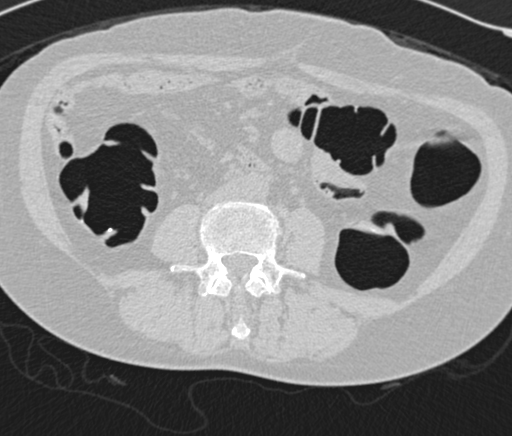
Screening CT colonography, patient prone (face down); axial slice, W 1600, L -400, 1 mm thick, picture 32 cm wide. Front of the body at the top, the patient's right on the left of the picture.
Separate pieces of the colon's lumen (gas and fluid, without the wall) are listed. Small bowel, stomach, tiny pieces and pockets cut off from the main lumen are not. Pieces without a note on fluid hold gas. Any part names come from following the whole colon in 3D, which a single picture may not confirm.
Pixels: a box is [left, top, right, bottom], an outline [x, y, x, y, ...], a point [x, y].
Height: about 2 cm above the top of the iliac crests. 6 separate pieces of colon lumen.
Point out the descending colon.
On the patient's left, [336, 229, 408, 289], 3.4 cm wide; on the patient's left, outline [379, 213, 387, 213, 413, 221, 422, 228, 422, 234, 419, 237, 413, 238, 406, 242, 399, 236, 392, 221, 384, 221, 383, 224, 380, 225, 374, 220, 374, 217], 1.3 cm wide.
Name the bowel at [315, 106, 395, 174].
Transverse colon, 3.1 cm wide.
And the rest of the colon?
Cecum near the ascending colon, on the patient's right, outline [121, 124, 137, 126, 154, 143, 155, 155, 140, 150, 151, 163, 154, 184, 141, 182, 139, 186, 155, 193, 157, 201, 151, 211, 140, 206, 144, 219, 133, 239, 111, 246, 106, 242, 118, 232, 116, 228, 109, 226, 96, 233, 84, 220, 89, 187, 85, 185, 71, 200, 62, 188, 60, 175, 70, 161, 86, 158, 102, 145, 119, 145, 119, 140, 105, 138, 112, 127], 3.5 cm wide.
Transverse colon, on the patient's left, [301, 108, 316, 138], 0.7 cm wide.
Transverse colon, on the patient's left, [411, 142, 479, 205], 3.5 cm wide.